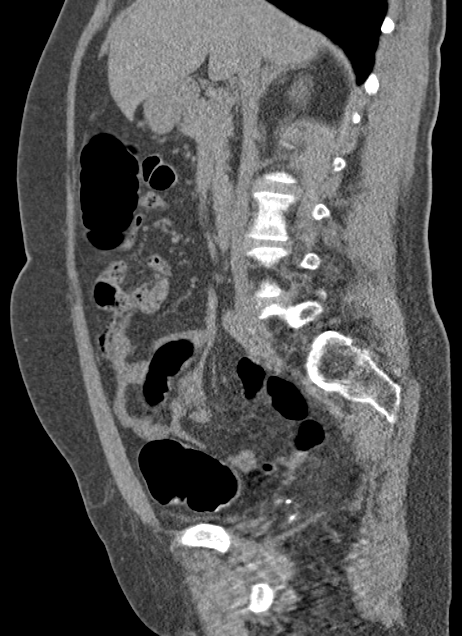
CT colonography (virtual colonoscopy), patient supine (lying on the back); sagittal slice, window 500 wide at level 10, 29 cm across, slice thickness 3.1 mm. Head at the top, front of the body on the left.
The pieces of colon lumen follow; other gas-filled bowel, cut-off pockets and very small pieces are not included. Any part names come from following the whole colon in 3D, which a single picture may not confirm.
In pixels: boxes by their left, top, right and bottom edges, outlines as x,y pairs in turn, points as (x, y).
The plane lies 3 cm right of the midline. The open lumen of the colon shows in 3 places.
| Part | Place | Width | Content |
| --- | --- | --- | --- |
| transverse colon | (l=81, t=136, r=136, b=231) | 3.0 cm | filled with gas |
| transverse colon | (l=90, t=233, r=120, b=247) | 1.0 cm | gas-filled, no fluid |
| sigmoid colon | (l=140, t=440, r=234, b=510) | 2.9 cm | filled with gas |